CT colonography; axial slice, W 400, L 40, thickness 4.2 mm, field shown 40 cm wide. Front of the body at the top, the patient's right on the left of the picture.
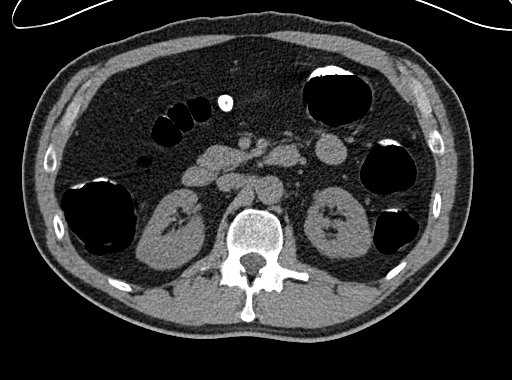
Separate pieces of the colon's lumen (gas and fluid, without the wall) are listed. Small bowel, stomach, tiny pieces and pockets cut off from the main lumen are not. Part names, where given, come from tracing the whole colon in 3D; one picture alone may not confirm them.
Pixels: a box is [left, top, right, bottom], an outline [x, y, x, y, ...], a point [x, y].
Position: prone (lying on the front), as the fluid layers on the front side.
Height: about 12 cm above the top of the iliac crests. The open lumen of the colon shows in 7 places.
1. Ascending colon near the hepatic flexure, on the patient's right: [64, 182, 133, 248]; 3.9 cm wide; gas, with bright residue at its wall.
2. Transverse colon, on the patient's right: [154, 118, 180, 144]; 1.6 cm wide; gas only.
3. Transverse colon, on the patient's right: outline [179, 105, 184, 106, 186, 108, 191, 119, 191, 124, 185, 129, 182, 129, 169, 115, 170, 110, 174, 109]; 1.3 cm wide; no fluid.
4. Transverse colon, on the patient's right: [189, 101, 208, 118]; 1.1 cm wide; filled with gas.
5. Transverse colon, on the patient's left: [305, 66, 370, 124]; 3.8 cm wide; about 10% fluid, contrast-tagged, about 950 HU, up to 10 mm deep, fluid at [311, 66, 351, 78].
6. Transverse colon, on the patient's left: [361, 141, 414, 193]; 3.4 cm wide; about 5% fluid, tagged (300 HU), up to 6 mm deep, fluid at [379, 141, 399, 148].
7. Descending colon, on the patient's left: [375, 213, 416, 251]; 2.3 cm wide; gas only.